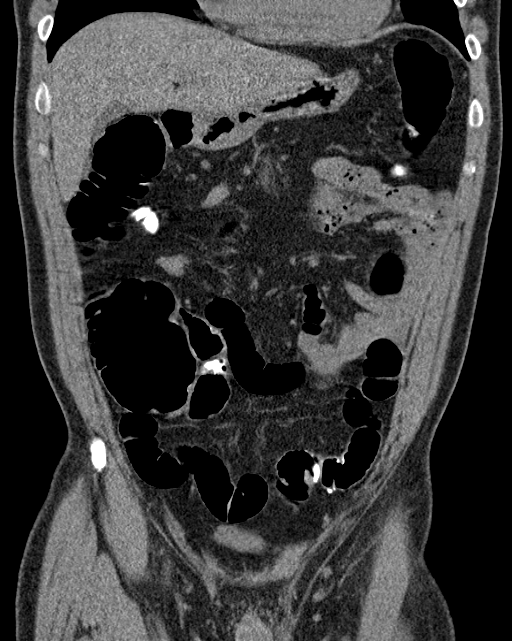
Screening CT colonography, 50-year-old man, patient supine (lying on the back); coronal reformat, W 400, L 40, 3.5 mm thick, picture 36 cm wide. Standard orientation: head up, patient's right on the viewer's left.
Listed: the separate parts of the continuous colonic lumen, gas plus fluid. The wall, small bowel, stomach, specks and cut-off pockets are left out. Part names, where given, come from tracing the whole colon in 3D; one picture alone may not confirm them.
Boxes give (left top right bottom), outlines (x y x y ...) and points (x y), in pixels.
Colon lumen: 5 pieces.
Right colic (hepatic) flexure running into the ascending colon, on the patient's right, at outline (136 116 146 117 161 135 160 167 154 174 135 175 144 180 133 185 141 186 143 192 138 196 124 193 122 197 131 201 130 205 117 204 123 211 122 217 104 223 105 229 116 231 114 235 79 238 75 232 83 228 73 226 69 219 72 200 79 193 88 199 93 197 82 189 84 182 102 190 102 185 91 179 93 174 105 183 108 181 94 167 95 160 103 160 95 147 108 129): 3.8 cm wide, gas-filled, no fluid. Cecum, on the patient's right, at (87 281 194 411): 5.6 cm wide, no fluid. Transverse colon near the right colic (hepatic) flexure, on the patient's right, at (137 209 156 230): 0.8 cm wide, filled with fluid, contrast-tagged, about 850 HU. Sigmoid colon near the descending colon, on the patient's left, at outline (361 429 370 430 378 436 376 448 362 474 346 487 337 485 333 472 327 485 323 481 322 465 319 478 314 480 306 464 302 468 300 481 304 487 301 490 304 497 291 496 279 487 289 489 291 486 285 476 279 473 278 466 288 453 302 452 311 459 325 463 336 461 343 466 346 463 345 456 351 451 353 438): 1.7 cm wide, about 10% fluid, tagged (400 HU), fluid at (307 459 325 479). Left colic (splenic) flexure running into the transverse colon, on the patient's left, at (396 43 451 134): 3.3 cm wide, gas-filled, no fluid.